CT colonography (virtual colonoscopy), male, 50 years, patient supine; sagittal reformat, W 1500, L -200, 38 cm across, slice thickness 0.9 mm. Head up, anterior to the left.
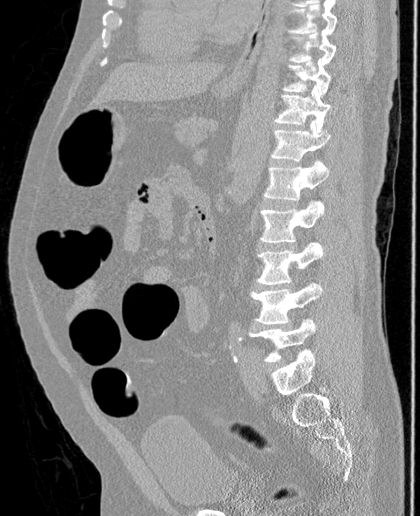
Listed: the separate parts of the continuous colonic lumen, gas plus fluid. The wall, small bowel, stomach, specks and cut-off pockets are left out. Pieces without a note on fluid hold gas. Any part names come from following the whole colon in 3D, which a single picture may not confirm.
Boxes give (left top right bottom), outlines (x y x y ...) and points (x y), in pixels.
The plane lies 2 cm left of the midline. Colon lumen: 5 pieces.
1. Transverse colon: (37 227 111 288); 4.5 cm wide.
2. Sigmoid colon: (70 309 120 365); 4.3 cm wide.
3. Sigmoid colon: (92 368 137 416); 3.0 cm wide; gas, with bright residue at its wall.
4. Sigmoid colon: (123 284 178 340); 4.5 cm wide.
5. Upper rectum or lowest sigmoid colon: (242 428 259 441); 0.6 cm wide.